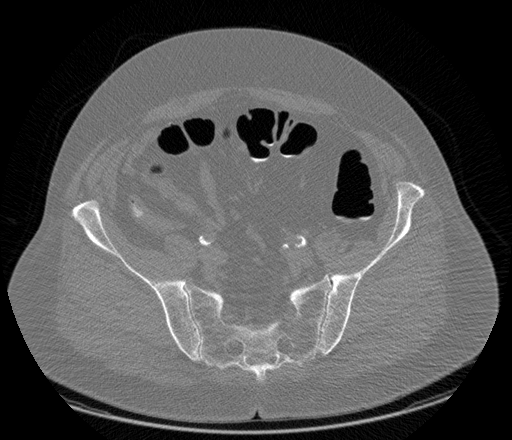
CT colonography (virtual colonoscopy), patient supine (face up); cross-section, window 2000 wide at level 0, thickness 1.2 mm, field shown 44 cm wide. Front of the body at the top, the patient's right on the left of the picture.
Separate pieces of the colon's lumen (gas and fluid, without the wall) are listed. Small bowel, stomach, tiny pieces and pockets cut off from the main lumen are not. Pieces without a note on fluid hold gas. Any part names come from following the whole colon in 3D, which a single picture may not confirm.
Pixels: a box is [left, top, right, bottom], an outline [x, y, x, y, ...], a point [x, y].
Height: about 8 cm below the top of the iliac crests. The open lumen of the colon shows in 6 places.
1. Colon, on the patient's right: [158, 126, 187, 153]; 2.1 cm wide.
2. Colon, on the patient's right: [184, 118, 213, 144]; 2.0 cm wide.
3. Colon, near the midline: [237, 109, 274, 157]; 2.0 cm wide; gas-filled; some tagged residue lies along the wall.
4. Colon, near the midline: [277, 112, 287, 139]; 0.7 cm wide.
5. Colon, on the patient's left: outline [299, 123, 306, 124, 314, 129, 316, 133, 315, 140, 313, 143, 305, 146, 298, 153, 281, 152, 282, 145, 288, 140, 290, 133]; 2.0 cm wide; gas-filled; some tagged residue lies along the wall.
6. Colon, on the patient's left: [332, 150, 373, 220]; 3.0 cm wide; fluid fills about 5%, up to 5 mm deep, fluid at [337, 215, 352, 220] and [355, 215, 370, 220].